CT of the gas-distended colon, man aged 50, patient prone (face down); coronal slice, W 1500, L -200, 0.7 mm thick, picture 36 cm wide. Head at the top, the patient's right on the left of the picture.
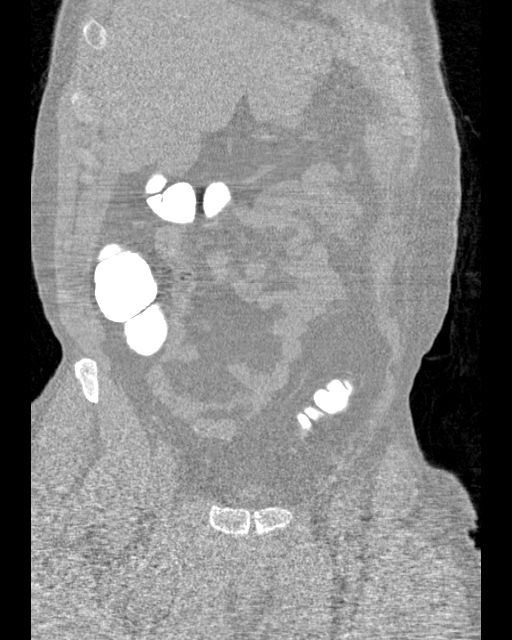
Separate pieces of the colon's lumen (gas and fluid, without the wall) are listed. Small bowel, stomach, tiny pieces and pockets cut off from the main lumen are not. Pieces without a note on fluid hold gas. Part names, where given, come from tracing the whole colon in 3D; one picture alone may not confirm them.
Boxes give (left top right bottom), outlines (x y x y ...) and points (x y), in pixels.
Colon lumen: 5 pieces.
| Part | Side | Place | Width | Content |
| --- | --- | --- | --- | --- |
| cecum | on the patient's right | outline (111 244 138 254 155 282 155 293 149 301 160 309 166 334 152 354 136 352 127 341 126 323 104 315 95 297 99 254 104 246) | 4.0 cm | fluid-filled, almost no gas, tagged bright, near 1700 HU |
| transverse colon | on the patient's right | (146 175 165 194) | 1.1 cm | filled with fluid, contrast-tagged, about 1820 HU |
| transverse colon | on the patient's right | (147 183 195 221) | 2.1 cm | filled with fluid, tagged (1580 HU) |
| transverse colon | near the midline | (203 183 229 217) | 1.7 cm | filled with fluid, tagged (1620 HU) |
| sigmoid colon | on the patient's left | outline (333 380 346 381 350 384 351 391 346 405 341 410 333 413 323 411 322 415 317 419 309 419 310 426 308 428 303 428 297 419 297 415 303 413 308 406 317 408 314 404 315 392 325 390) | 1.8 cm | filled with fluid, tagged bright, near 1250 HU |